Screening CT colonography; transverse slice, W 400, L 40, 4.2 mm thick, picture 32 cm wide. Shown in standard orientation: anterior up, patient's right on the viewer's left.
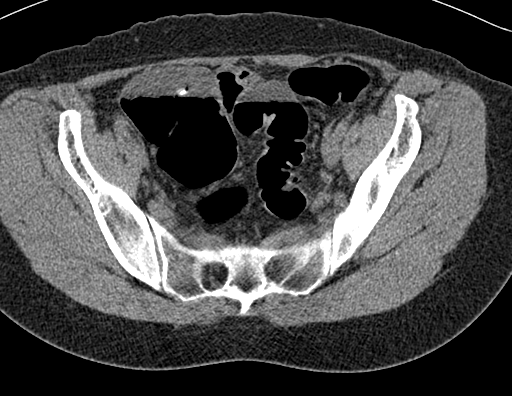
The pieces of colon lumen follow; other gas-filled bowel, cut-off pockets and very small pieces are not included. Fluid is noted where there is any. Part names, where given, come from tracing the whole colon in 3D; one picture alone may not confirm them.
Pixels: a box is [left, top, right, bottom], an outline [x, y, x, y, ...], a point [x, y].
The fluid lies against the front wall of the bowel, so the patient is prone (face down).
Level: about 8 cm below the top of the iliac crests. The open lumen of the colon shows in 4 places.
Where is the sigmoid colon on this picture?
Near the midline, outline [234, 194, 238, 198, 238, 202, 230, 212, 217, 217, 209, 214, 207, 209, 212, 202, 219, 197], 1.1 cm wide; near the midline, outline [259, 79, 282, 83, 297, 100, 294, 104, 300, 107, 305, 118, 302, 135, 291, 139, 294, 144, 303, 145, 298, 151, 299, 161, 294, 163, 285, 158, 284, 165, 278, 167, 280, 173, 287, 175, 277, 189, 285, 195, 296, 191, 304, 199, 300, 210, 291, 215, 281, 215, 268, 206, 263, 196, 266, 187, 260, 179, 260, 160, 272, 149, 268, 143, 278, 138, 269, 132, 277, 112, 262, 111, 260, 124, 248, 131, 241, 129, 235, 118, 237, 106, 244, 103, 245, 90], 2.0 cm wide, 20% of it is fluid, not tagged, about 20 HU, up to 16 mm deep, fluid at [242, 79, 297, 103]; on the patient's left, [290, 66, 363, 102], 1.8 cm wide.
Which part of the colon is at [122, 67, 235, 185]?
Cecum near the ascending colon, 3.9 cm wide, fluid fills about 30%, untagged (20 HU), up to 22 mm deep, fluid at [125, 67, 215, 101].